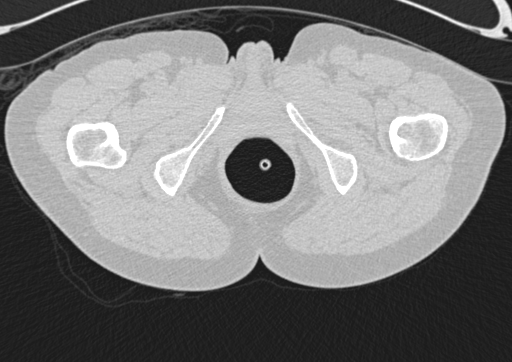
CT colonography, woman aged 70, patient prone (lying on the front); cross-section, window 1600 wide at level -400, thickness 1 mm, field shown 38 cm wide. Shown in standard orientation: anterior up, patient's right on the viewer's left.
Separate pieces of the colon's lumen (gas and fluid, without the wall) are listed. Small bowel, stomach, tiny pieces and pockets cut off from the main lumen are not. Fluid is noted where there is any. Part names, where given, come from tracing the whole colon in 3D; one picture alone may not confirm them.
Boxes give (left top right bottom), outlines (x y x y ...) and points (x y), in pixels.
The slice lies about 17 cm below the top of the iliac crests. Colon lumen: one piece.
1. Rectum, near the midline: (225 138 294 202); 4.5 cm wide.